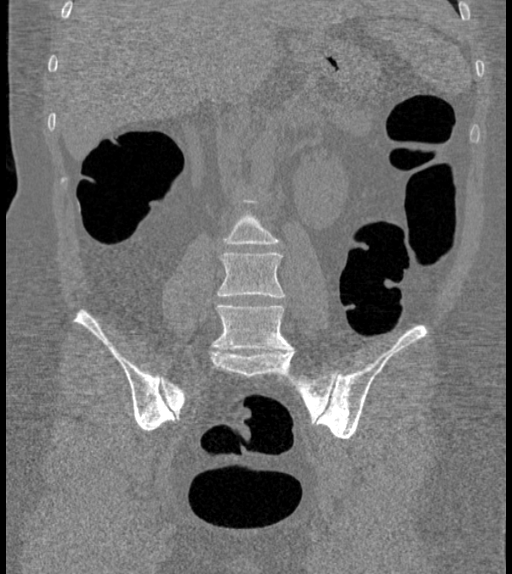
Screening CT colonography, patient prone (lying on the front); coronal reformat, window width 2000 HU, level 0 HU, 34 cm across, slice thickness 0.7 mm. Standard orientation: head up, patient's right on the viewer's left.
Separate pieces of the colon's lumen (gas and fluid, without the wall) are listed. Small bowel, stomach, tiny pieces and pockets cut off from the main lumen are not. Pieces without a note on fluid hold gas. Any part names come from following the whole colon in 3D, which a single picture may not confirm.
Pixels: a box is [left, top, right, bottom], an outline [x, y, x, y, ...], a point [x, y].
The open lumen of the colon shows in 7 places.
| Part | Side | Place | Width |
| --- | --- | --- | --- |
| hepatic flexure running into the ascending colon | on the patient's right | [77, 132, 183, 243] | 4.2 cm |
| rectum near the sigmoid colon | near the midline | [189, 467, 301, 527] | 3.9 cm |
| sigmoid colon near the rectum | near the midline | outline [251, 396, 267, 397, 286, 409, 292, 424, 292, 443, 288, 449, 270, 454, 247, 449, 239, 441, 240, 454, 206, 450, 201, 441, 203, 435, 220, 425, 240, 436, 247, 445, 250, 443, 251, 429, 245, 420, 252, 417, 252, 411, 244, 402, 246, 397] | 2.7 cm |
| descending colon | on the patient's left | [340, 222, 408, 334] | 2.8 cm |
| left colic (splenic) flexure | on the patient's left | [387, 95, 454, 142] | 3.0 cm |
| left colic (splenic) flexure running into the transverse colon | on the patient's left | [390, 149, 433, 170] | 1.3 cm |
| transverse colon near the left colic (splenic) flexure | on the patient's left | [405, 165, 454, 263] | 3.2 cm |